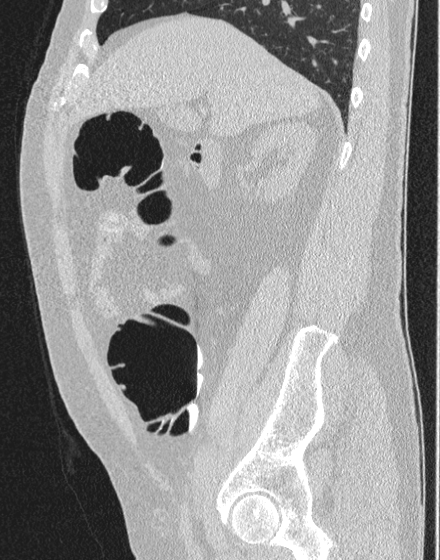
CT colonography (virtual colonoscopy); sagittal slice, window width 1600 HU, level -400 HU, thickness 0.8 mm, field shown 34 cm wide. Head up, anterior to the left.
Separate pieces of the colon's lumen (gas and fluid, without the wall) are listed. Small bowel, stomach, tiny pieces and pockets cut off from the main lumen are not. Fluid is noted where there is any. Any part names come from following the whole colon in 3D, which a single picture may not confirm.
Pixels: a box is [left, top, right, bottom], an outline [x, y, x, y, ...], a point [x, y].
Position: supine (lying on the back), as the fluid layers on the posterior side.
The plane lies 7 cm right of the midline. The open lumen of the colon shows in 6 places.
1. Transverse colon running into the hepatic flexure: [73, 112, 162, 189]; 4.2 cm wide.
2. Ascending colon near the cecum: [108, 315, 202, 420]; 5.8 cm wide; under 5% fluid, contrast-tagged, about 700 HU, up to 7 mm deep, fluid at [194, 349, 202, 392].
3. Ascending colon near the hepatic flexure: [138, 172, 161, 191]; 0.8 cm wide.
4. Ascending colon near the hepatic flexure: [138, 191, 170, 223]; 2.2 cm wide.
5. Ascending colon: outline [161, 305, 171, 305, 182, 309, 188, 316, 187, 323, 183, 324, 179, 320, 175, 320, 160, 312, 153, 310, 155, 307, 157, 308]; 1.0 cm wide.
6. Cecum: outline [190, 404, 194, 406, 196, 413, 196, 420, 192, 429, 190, 431, 186, 430, 177, 434, 171, 433, 170, 431, 175, 421, 185, 411, 189, 410, 188, 406]; 1.4 cm wide; about 40% fluid, tagged bright, near 900 HU, up to 8 mm deep, fluid at [187, 404, 196, 431].